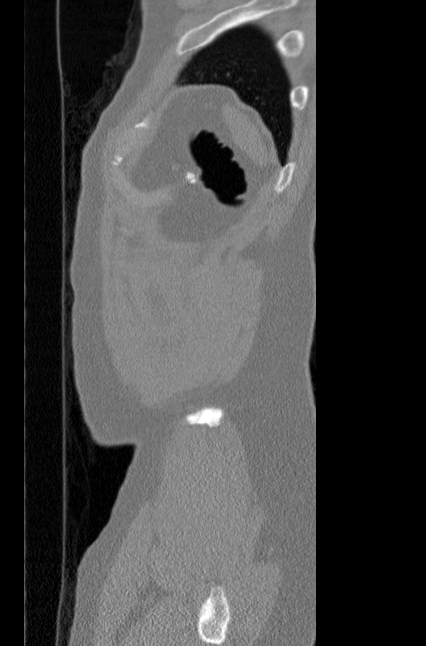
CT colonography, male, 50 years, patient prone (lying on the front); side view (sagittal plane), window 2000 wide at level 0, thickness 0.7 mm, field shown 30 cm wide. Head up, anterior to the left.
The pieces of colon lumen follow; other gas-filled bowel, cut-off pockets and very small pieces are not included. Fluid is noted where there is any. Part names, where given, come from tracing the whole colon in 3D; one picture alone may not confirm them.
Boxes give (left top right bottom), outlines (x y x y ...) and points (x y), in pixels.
The plane lies 14 cm left of the midline. One piece of colon lumen.
1. Loop of colon: outline (202 132 212 134 216 143 221 144 221 148 228 148 231 151 230 161 236 163 242 170 245 187 243 192 234 196 236 203 221 201 215 191 207 187 202 179 203 168 198 164 191 149 191 143); 2.3 cm wide.